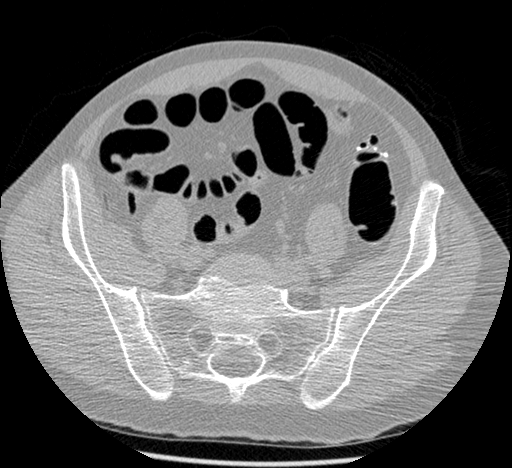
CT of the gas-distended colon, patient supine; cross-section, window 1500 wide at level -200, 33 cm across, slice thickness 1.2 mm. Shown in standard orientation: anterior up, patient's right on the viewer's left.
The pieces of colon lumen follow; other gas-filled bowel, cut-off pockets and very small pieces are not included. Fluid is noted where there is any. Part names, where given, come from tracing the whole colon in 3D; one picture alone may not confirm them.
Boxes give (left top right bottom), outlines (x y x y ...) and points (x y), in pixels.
The slice lies about 6 cm below the top of the iliac crests. One piece of colon lumen.
Sigmoid colon near the descending colon, on the patient's left, at (349 162 394 240): 2.6 cm wide.